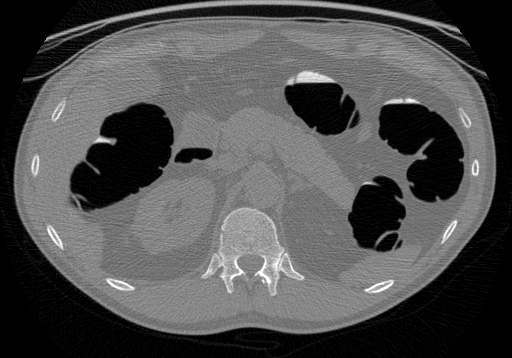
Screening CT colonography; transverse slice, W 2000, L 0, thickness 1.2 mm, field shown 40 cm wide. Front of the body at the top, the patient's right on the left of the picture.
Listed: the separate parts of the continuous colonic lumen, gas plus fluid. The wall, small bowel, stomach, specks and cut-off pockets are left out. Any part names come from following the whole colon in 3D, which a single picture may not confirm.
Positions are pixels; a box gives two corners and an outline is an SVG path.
Patient prone (lying on the front): fluid settles along the anterior wall.
Level: about 15 cm above the iliac crests. 5 separate pieces of colon lumen.
1. Transverse colon running into the hepatic flexure, on the patient's right: outline M139 104L155 105L169 121L172 143L166 164L159 165L161 173L134 193L101 207L83 208L79 199L89 201L71 189L74 170L85 163L96 174L101 173L86 157L95 144H116V137L101 134L104 121Z; 4.2 cm wide; gas-filled; some tagged residue lies along the wall.
2. Transverse colon, on the patient's left: x1=285 y1=71 x2=354 y2=134; 3.7 cm wide; fluid fills about 15%, tagged (660 HU), up to 12 mm deep, fluid at x1=287 y1=71 x2=334 y2=86.
3. Descending colon running into the splenic flexure, on the patient's left: outline M377 177L388 178L399 188L401 197L396 194L393 196L403 206L404 216L396 220L399 223L398 228L385 230L377 237L372 247H364L354 236L348 217L362 186H380L374 180Z; 3.5 cm wide; gas only.
4. Descending colon, on the patient's left: x1=376 y1=234 x2=397 y2=250; 0.9 cm wide; gas only.
5. Splenic flexure running into the transverse colon, on the patient's left: outline M407 98L440 116L460 142L463 154L457 160L462 163V175L457 189L447 198L437 194L433 201L419 198L411 190L415 184L407 176L415 161L428 158L423 152L434 137L415 152L403 153L379 133V117L385 103Z; 3.8 cm wide; a little fluid, tagged (590 HU), up to 6 mm deep, fluid at x1=385 y1=98 x2=419 y2=105.